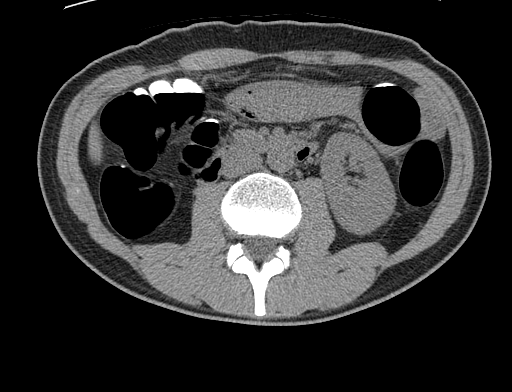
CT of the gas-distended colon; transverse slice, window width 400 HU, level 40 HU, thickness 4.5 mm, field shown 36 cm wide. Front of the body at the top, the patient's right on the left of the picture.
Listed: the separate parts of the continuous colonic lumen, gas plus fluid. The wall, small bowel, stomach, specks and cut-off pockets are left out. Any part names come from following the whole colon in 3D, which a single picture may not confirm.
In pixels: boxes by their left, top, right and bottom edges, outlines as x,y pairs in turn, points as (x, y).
Position: prone (lying on the front), as the fluid layers on the anterior side.
Level: about 5 cm above the top of the iliac crests. Colon lumen: 6 pieces.
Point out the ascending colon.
On the patient's right, outline (111,168,123,169,132,175,140,196,156,188,163,188,170,197,168,212,139,235,132,237,120,232,113,225,105,208,101,193,102,181), 2.9 cm wide, no fluid.
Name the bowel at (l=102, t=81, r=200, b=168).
Transverse colon, 2.6 cm wide, 15% of it is fluid, tagged bright, near 1170 HU, up to 13 mm deep, fluid at (l=135, t=81, r=199, b=98).
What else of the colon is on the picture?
Transverse colon running into the hepatic flexure, on the patient's right, (l=186, t=146, r=206, b=164), 1.1 cm wide, gas only.
Transverse colon near the hepatic flexure, on the patient's right, (l=194, t=123, r=215, b=145), 1.2 cm wide, gas, with bright residue at its wall.
Transverse colon, on the patient's left, (l=363, t=83, r=418, b=143), 3.3 cm wide, under 5% fluid, tagged (590 HU), up to 3 mm deep, fluid at (l=376, t=83, r=391, b=87).
Descending colon, on the patient's left, (l=400, t=142, r=441, b=204), 2.8 cm wide, no fluid.